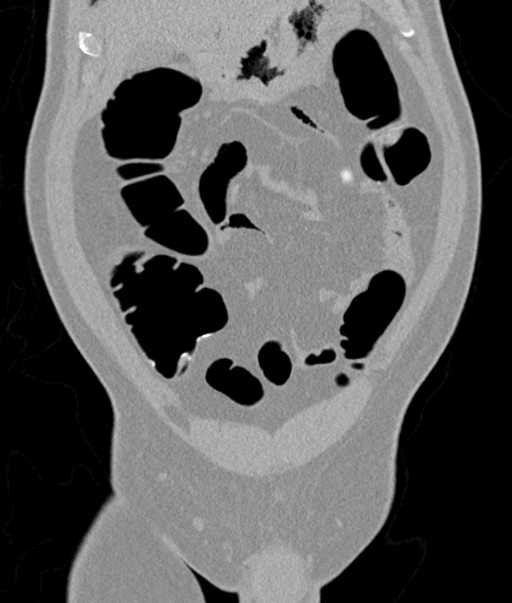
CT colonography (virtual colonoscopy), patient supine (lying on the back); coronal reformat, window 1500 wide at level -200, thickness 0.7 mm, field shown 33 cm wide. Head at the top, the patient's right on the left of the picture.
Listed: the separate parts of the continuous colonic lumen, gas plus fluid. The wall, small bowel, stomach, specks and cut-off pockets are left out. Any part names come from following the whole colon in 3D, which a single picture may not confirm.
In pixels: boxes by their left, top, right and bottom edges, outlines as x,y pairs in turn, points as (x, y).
8 separate pieces of colon lumen.
1. Transverse colon running into the hepatic flexure, on the patient's right: (l=102, t=67, r=201, b=158); 4.6 cm wide; no fluid.
2. Cecum near the ascending colon, on the patient's right: outline (133,255,138,255,131,264,139,275,146,262,158,255,175,260,173,271,181,264,194,266,202,278,194,292,214,290,226,311,227,319,219,329,198,335,191,350,179,355,171,376,159,372,155,360,132,331,133,325,127,323,126,316,137,306,133,304,123,310,115,296,124,285,121,281,112,286,116,267); 4.4 cm wide; gas, with bright residue at its wall.
3. Transverse colon, on the patient's right: (l=118, t=163, r=160, b=178); 0.9 cm wide; gas-filled, no fluid.
4. Transverse colon, on the patient's right: outline (159,175,165,176,181,197,181,204,173,210,184,210,203,229,206,247,202,253,182,253,147,236,145,232,150,226,137,220,123,198,125,186); 3.0 cm wide; filled with gas.
5. Left colic (splenic) flexure running into the transverse colon, on the patient's left: (l=333, t=29, r=399, b=128); 3.5 cm wide; gas only.
6. Junction of the sigmoid and descending colon, on the patient's left: outline (383,271,395,272,402,279,404,293,401,303,364,356,346,357,346,349,341,342,349,338,341,334,340,330,345,324,344,315,353,299,365,292,371,279); 2.7 cm wide; gas only.
7. Transverse colon, on the patient's left: outline (368,145,371,145,373,148,377,161,385,176,384,179,374,179,364,171,361,162,361,156); 1.1 cm wide; gas-filled, no fluid.
8. Transverse colon, on the patient's left: (l=384, t=129, r=429, b=184); 2.5 cm wide; gas only.